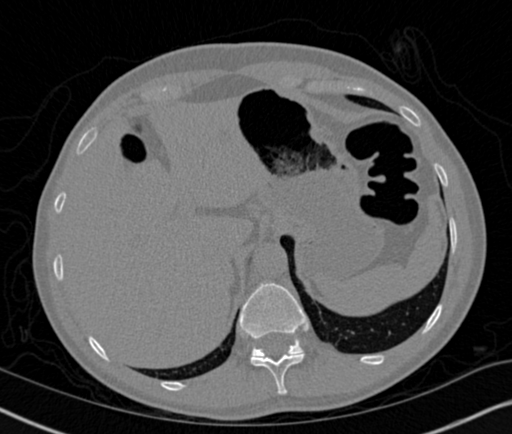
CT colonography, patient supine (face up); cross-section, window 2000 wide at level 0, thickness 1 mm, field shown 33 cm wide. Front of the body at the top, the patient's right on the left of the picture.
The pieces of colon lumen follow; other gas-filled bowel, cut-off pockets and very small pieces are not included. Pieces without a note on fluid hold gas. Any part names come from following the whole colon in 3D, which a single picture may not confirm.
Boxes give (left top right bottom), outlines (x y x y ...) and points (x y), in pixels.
Level: about 16 cm above the top of the iliac crests. 2 separate pieces of colon lumen.
| Part | Side | Place | Width |
| --- | --- | --- | --- |
| colon | on the patient's right | (121 135 145 161) | 1.3 cm |
| colon | on the patient's left | outline (375 123 395 125 411 144 411 150 402 156 413 159 415 167 405 170 402 176 414 183 417 190 405 193 403 198 412 199 417 210 415 216 404 223 373 216 361 206 363 196 376 195 368 183 382 184 387 179 382 173 369 174 374 160 380 155 378 150 357 158 346 147 346 139 352 131) | 2.0 cm |